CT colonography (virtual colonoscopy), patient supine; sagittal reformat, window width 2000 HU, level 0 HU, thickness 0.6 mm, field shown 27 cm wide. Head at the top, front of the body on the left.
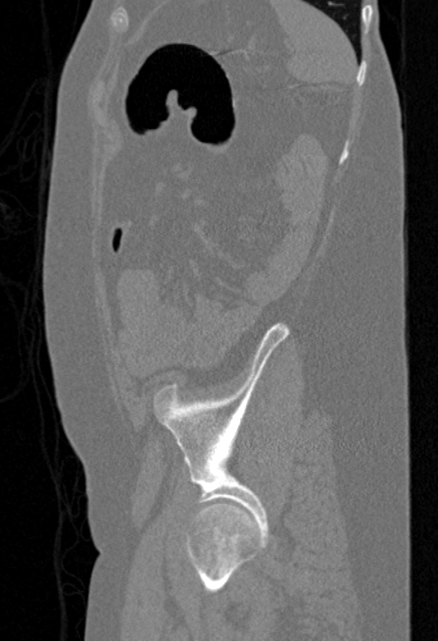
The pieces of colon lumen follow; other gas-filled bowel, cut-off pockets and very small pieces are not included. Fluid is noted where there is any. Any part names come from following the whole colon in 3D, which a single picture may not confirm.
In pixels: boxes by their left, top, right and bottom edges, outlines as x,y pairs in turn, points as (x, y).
The plane lies 10 cm left of the midline. The open lumen of the colon shows in one place.
1. Loop of colon: (l=126, t=45, r=233, b=142); 3.0 cm wide.